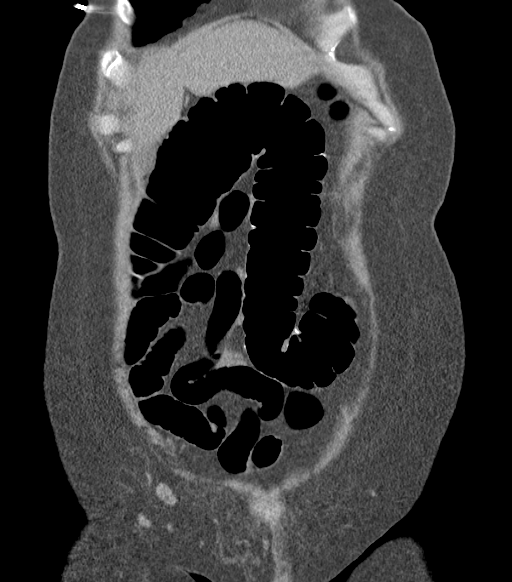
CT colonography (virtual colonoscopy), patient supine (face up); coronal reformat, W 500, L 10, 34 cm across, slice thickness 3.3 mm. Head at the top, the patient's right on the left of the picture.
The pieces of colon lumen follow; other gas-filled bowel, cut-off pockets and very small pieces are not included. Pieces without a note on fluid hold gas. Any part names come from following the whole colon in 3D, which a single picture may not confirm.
Pixels: a box is [left, top, right, bottom], an outline [x, y, x, y, ...], a point [x, y].
Colon lumen: 4 pieces.
1. Ascending colon near the right colic (hepatic) flexure, on the patient's right: outline [135, 234, 142, 236, 143, 238, 148, 239, 153, 243, 163, 247, 164, 249, 170, 251, 172, 255, 166, 260, 158, 261, 152, 257, 135, 251, 133, 249, 133, 241]; 1.1 cm wide.
2. Right colic (hepatic) flexure running into the ascending colon, on the patient's right: outline [146, 200, 157, 209, 181, 218, 197, 229, 189, 229, 191, 235, 180, 248, 176, 248, 166, 241, 140, 231, 135, 227, 137, 225, 137, 217]; 1.8 cm wide.
3. Ascending colon, on the patient's right: [135, 257, 153, 271]; 0.6 cm wide.
4. Transverse colon running into the right colic (hepatic) flexure, across the midline: outline [260, 84, 280, 87, 280, 108, 289, 96, 298, 99, 308, 110, 302, 123, 312, 120, 322, 131, 322, 151, 311, 157, 320, 156, 326, 165, 313, 179, 319, 191, 308, 193, 318, 199, 319, 215, 314, 225, 303, 226, 315, 239, 311, 248, 298, 250, 307, 253, 308, 262, 305, 272, 295, 274, 301, 289, 291, 295, 293, 323, 279, 347, 285, 354, 293, 336, 304, 342, 300, 324, 306, 314, 331, 319, 311, 307, 314, 297, 324, 293, 343, 302, 356, 330, 347, 341, 352, 357, 340, 371, 331, 364, 334, 375, 321, 386, 314, 379, 309, 387, 291, 385, 268, 374, 246, 345, 249, 235, 259, 227, 252, 215, 256, 202, 268, 200, 254, 194, 261, 183, 255, 178, 276, 166, 258, 164, 267, 148, 249, 153, 246, 168, 212, 198, 213, 208, 201, 223, 148, 193, 165, 142, 179, 122, 188, 123, 202, 99, 216, 104, 217, 92, 230, 86, 242, 87, 247, 96, 249, 86]; 5.0 cm wide.